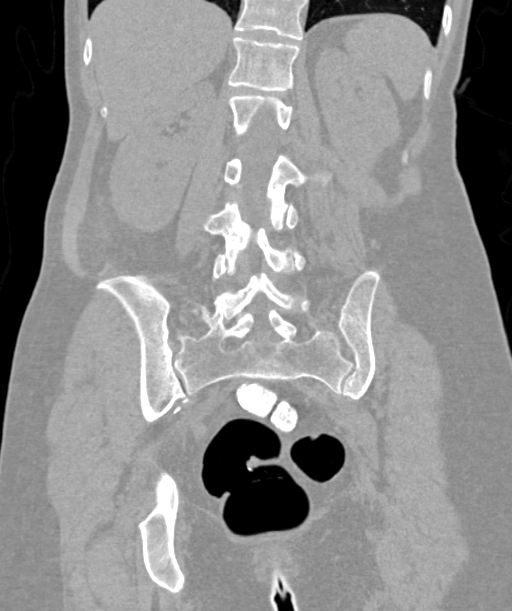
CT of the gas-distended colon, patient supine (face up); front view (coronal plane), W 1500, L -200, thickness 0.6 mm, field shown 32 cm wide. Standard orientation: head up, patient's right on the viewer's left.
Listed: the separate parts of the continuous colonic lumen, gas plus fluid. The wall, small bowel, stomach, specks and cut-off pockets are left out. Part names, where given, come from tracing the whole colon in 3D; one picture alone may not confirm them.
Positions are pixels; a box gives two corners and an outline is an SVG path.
The open lumen of the colon shows in 3 places.
1. Rectum, near the midline: outline M238 419L262 424L276 434L277 455L260 458L251 454L245 467L249 472L272 465L285 470L307 499V512L299 524L251 534L235 533L229 528L224 510L231 492L225 490L219 497L211 494L202 473L208 446L226 424Z; 3.9 cm wide; gas only.
2. Sigmoid colon, near the midline: outline M243 384L260 385L267 391L273 392L278 400L287 402L296 414V426L292 430H281L269 417H261L244 409L237 397L238 389Z; 1.7 cm wide; fluid-filled, almost no gas, contrast-tagged, about 900 HU.
3. Rectosigmoid region: x1=291 y1=434 x2=343 y2=481; 2.4 cm wide; gas-filled, no fluid.